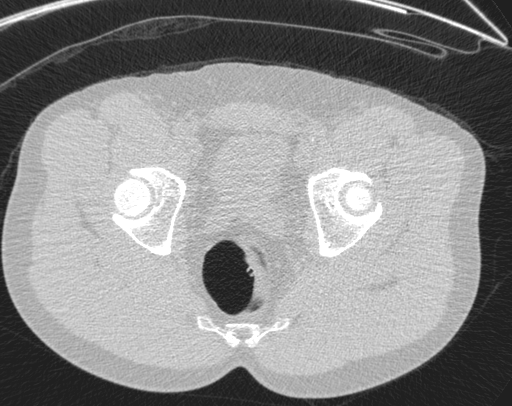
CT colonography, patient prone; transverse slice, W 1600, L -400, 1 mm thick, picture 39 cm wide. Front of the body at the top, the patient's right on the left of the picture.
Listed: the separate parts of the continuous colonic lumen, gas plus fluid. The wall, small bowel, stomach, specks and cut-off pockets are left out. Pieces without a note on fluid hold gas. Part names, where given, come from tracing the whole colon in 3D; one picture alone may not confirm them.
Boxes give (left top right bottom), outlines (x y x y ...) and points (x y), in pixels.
The slice lies about 12 cm below the top of the iliac crests. Colon lumen: one piece.
Rectum, near the midline, at (203 241 253 313): 3.2 cm wide.